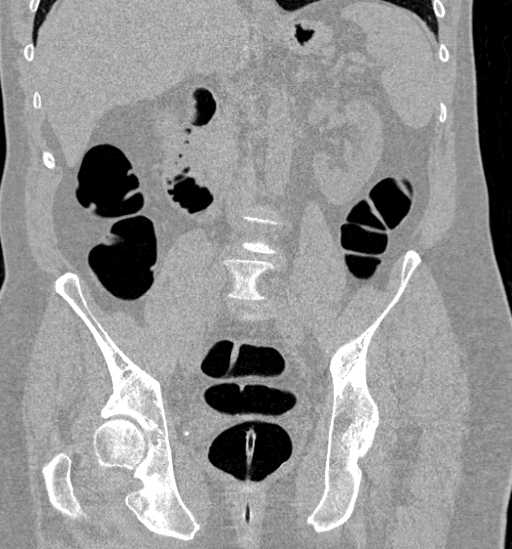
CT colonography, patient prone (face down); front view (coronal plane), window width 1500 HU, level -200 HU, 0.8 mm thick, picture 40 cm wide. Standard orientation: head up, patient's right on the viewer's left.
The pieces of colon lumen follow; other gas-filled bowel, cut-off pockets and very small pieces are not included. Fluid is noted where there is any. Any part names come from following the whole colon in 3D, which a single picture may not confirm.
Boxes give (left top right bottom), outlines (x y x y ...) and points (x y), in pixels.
9 separate pieces of colon lumen.
1. Right colic (hepatic) flexure running into the ascending colon, on the patient's right: (76 144 142 216); 3.7 cm wide.
2. Cecum-ascending junction, on the patient's right: (89 216 155 298); 3.9 cm wide.
3. Sigmoid colon, near the midline: (201 341 232 377); 1.9 cm wide.
4. Sigmoid colon, across the midline: (205 384 294 414); 2.2 cm wide.
5. Rectum, across the midline: (209 422 291 480); 2.8 cm wide.
6. Sigmoid colon, near the midline: (230 345 283 376); 2.2 cm wide.
7. Descending colon, on the patient's left: outline (361 201 367 204 369 211 384 228 359 222 354 223 369 233 385 235 386 243 381 252 367 253 348 249 342 245 341 227 344 224 354 223 347 218 352 209); 1.9 cm wide.
8. Sigmoid-descending junction, on the patient's left: (346 255 379 278); 1.6 cm wide.
9. Descending colon, on the patient's left: outline (386 178 393 180 397 188 410 202 406 213 393 227 388 226 370 196 374 186); 2.4 cm wide.